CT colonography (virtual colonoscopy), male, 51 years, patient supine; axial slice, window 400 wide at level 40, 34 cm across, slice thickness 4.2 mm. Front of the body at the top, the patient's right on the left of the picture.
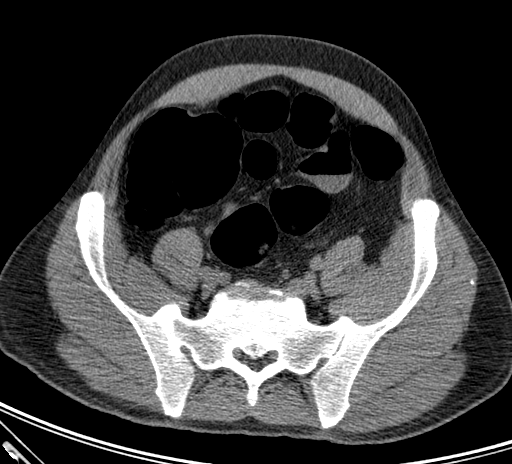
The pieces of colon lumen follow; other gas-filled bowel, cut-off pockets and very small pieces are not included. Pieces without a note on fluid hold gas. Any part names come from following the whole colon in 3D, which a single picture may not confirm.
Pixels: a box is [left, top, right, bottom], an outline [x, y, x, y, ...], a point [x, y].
Height: about 6 cm below the iliac crests. 5 separate pieces of colon lumen.
1. Cecum near the ascending colon, on the patient's right: [128, 109, 241, 215]; 4.5 cm wide.
2. Upper cecum or lowest ascending colon, on the patient's right: [130, 208, 155, 225]; 0.7 cm wide.
3. Sigmoid colon, near the midline: outline [257, 205, 266, 211, 275, 235, 272, 241, 264, 235, 256, 239, 256, 257, 253, 261, 231, 258, 213, 247, 213, 236, 223, 222, 240, 210]; 2.7 cm wide.
4. Sigmoid colon, on the patient's left: [271, 187, 327, 228]; 2.3 cm wide.
5. Sigmoid colon, on the patient's left: outline [361, 127, 377, 130, 391, 139, 393, 152, 395, 154, 398, 148, 400, 154, 400, 162, 396, 167, 382, 167, 375, 178, 365, 171, 353, 140, 354, 132]; 2.4 cm wide.
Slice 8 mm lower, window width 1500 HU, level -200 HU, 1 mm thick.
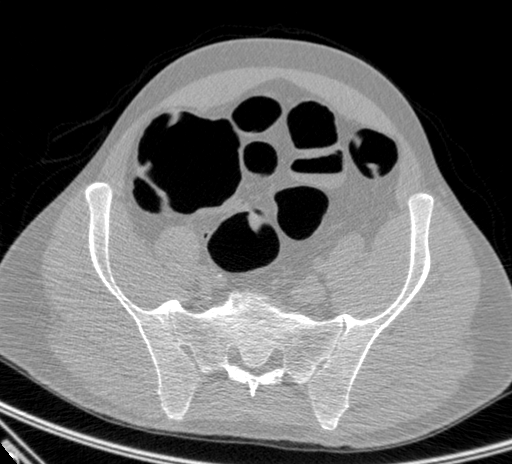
5 separate pieces of colon lumen.
1. Upper cecum or lowest ascending colon, on the patient's right: [134, 179, 158, 211]; 1.3 cm wide.
2. Cecum, on the patient's right: [139, 112, 240, 212]; 5.6 cm wide.
3. Sigmoid colon, near the midline: [208, 213, 278, 271]; 3.2 cm wide.
4. Sigmoid colon, on the patient's left: [275, 187, 327, 239]; 2.9 cm wide.
5. Sigmoid colon, on the patient's left: outline [364, 129, 381, 134, 394, 143, 396, 159, 390, 169, 383, 174, 380, 174, 381, 171, 378, 163, 368, 161, 364, 163, 370, 174, 368, 176, 360, 170, 354, 161, 350, 151, 350, 143, 358, 149, 363, 141, 363, 137, 358, 133]; 2.0 cm wide.
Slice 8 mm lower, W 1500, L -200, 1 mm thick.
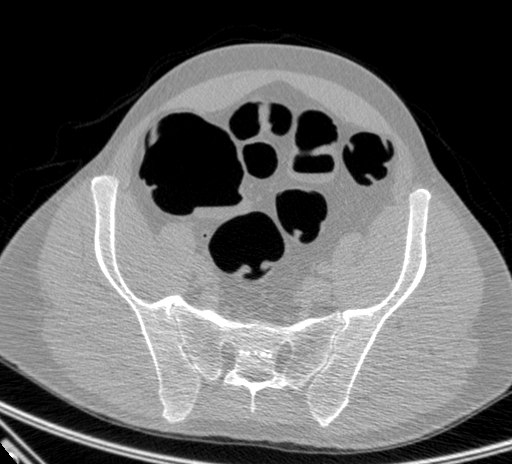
4 separate pieces of colon lumen.
1. Cecum, on the patient's right: [140, 113, 242, 214]; 5.7 cm wide.
2. Sigmoid colon, near the midline: [209, 212, 283, 278]; 3.3 cm wide.
3. Sigmoid colon, on the patient's left: [277, 190, 325, 241]; 2.5 cm wide.
4. Sigmoid colon, on the patient's left: outline [359, 133, 369, 133, 377, 136, 386, 152, 389, 150, 389, 143, 392, 149, 390, 157, 381, 164, 385, 168, 385, 174, 382, 177, 375, 177, 369, 172, 363, 174, 369, 181, 368, 184, 360, 183, 355, 179, 347, 167, 343, 155, 346, 146, 351, 153, 353, 152, 355, 145, 351, 138]; 2.1 cm wide.